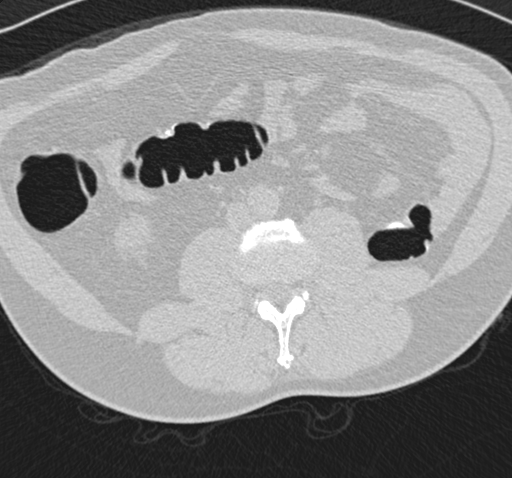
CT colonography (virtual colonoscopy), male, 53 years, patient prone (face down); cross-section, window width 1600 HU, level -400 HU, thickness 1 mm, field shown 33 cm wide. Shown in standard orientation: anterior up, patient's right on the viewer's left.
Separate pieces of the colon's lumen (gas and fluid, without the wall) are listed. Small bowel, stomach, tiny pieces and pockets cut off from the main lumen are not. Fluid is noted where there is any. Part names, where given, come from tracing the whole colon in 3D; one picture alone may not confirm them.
Positions are pixels; a box gives two corners and an outline is an SVG path.
Level: about 4 cm above the iliac crests. Colon lumen: 4 pieces.
1. Ascending colon, on the patient's right: x1=17 y1=151 x2=86 y2=231; 4.0 cm wide.
2. Ascending colon, on the patient's right: x1=79 y1=162 x2=95 y2=194; 0.7 cm wide.
3. Transverse colon, on the patient's right: outline M231 121L251 125L261 149L256 157H250L246 146V162L241 165L235 155L232 170H222L215 157L209 174L204 169L198 177H189L180 165L174 181H169L163 167L160 169L162 184L148 186L141 181L143 158L137 151L147 140L173 137L175 127L180 124H195L206 131L217 122Z; 2.6 cm wide.
4. Descending colon, on the patient's left: outline M418 206H423L429 211L427 227L431 236L430 239L423 240V252L415 256L410 254L407 258L401 259H378L371 254L368 247L370 239L376 233L382 232L389 224L401 223L404 230L415 227L410 213Z; 2.1 cm wide; 5% of it is fluid, contrast-tagged, about 480 HU, up to 6 mm deep, fluid at x1=384 y1=222 x2=404 y2=230.